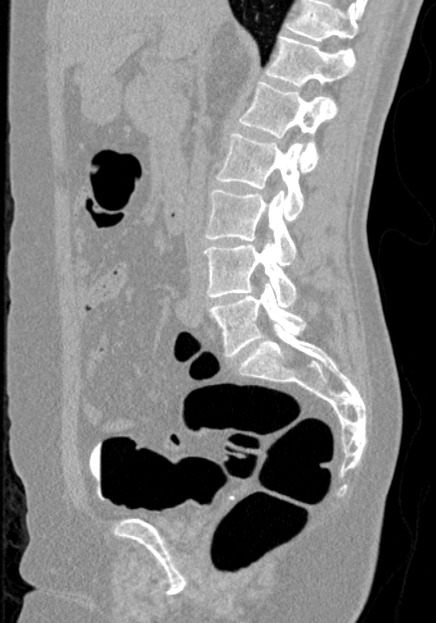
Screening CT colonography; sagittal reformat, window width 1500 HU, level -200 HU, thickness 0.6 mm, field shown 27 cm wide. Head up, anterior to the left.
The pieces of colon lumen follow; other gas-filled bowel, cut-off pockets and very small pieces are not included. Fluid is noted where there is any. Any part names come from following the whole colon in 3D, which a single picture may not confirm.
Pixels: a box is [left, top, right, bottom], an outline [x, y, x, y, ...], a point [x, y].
Patient prone (lying on the front): fluid settles along the front wall.
The plane lies 1 cm right of the midline. Colon lumen: 5 pieces.
Sigmoid colon at [90, 438, 225, 509]: 3.6 cm wide, 5% of it is fluid, contrast-tagged, about 720 HU, up to 8 mm deep, fluid at [90, 443, 102, 490]. Transverse colon at [91, 150, 140, 209]: 2.5 cm wide. Sigmoid colon at [184, 384, 299, 434]: 2.8 cm wide. Rectum at outline [255, 493, 264, 493, 304, 509, 306, 520, 296, 534, 266, 550, 255, 561, 234, 570, 222, 570, 212, 559, 215, 532, 235, 505]: 3.5 cm wide. Upper rectum or lowest sigmoid colon at [259, 418, 332, 503]: 3.3 cm wide.